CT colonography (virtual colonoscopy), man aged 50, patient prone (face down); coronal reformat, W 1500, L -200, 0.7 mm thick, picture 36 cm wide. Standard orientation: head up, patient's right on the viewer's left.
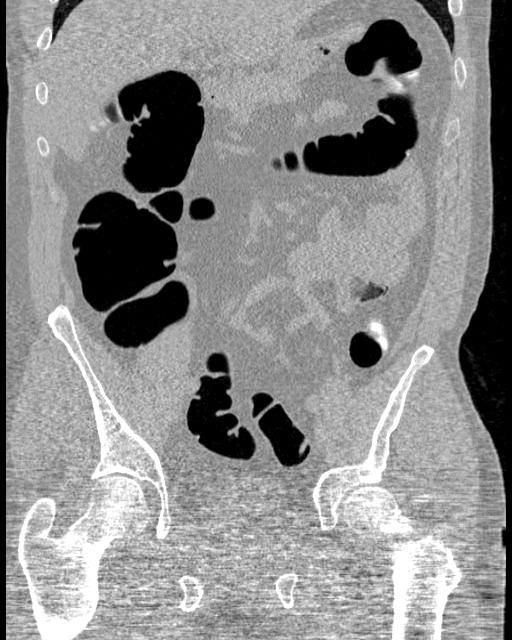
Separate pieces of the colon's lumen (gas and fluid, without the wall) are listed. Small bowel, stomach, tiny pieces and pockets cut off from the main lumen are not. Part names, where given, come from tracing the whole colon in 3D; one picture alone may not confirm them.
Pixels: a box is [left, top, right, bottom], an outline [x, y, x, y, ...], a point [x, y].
13 separate pieces of colon lumen.
| Part | Side | Place | Width | Content |
| --- | --- | --- | --- | --- |
| cecum-ascending junction | on the patient's right | [73, 192, 176, 310] | 5.2 cm | gas-filled, no fluid |
| cecum | on the patient's right | outline [169, 282, 178, 282, 186, 290, 188, 301, 184, 315, 163, 326, 155, 336, 145, 342, 141, 341, 137, 346, 116, 344, 108, 337, 105, 322, 113, 311, 125, 303, 152, 297] | 2.9 cm | no fluid |
| transverse colon running into the right colic (hepatic) flexure | on the patient's right | [119, 71, 203, 191] | 4.3 cm | gas only |
| transverse colon | on the patient's right | [150, 192, 182, 221] | 1.7 cm | gas only |
| sigmoid colon | on the patient's right | outline [203, 376, 212, 379, 227, 376, 229, 379, 229, 387, 225, 389, 225, 394, 230, 398, 229, 407, 218, 409, 214, 414, 232, 414, 237, 420, 226, 431, 227, 436, 238, 438, 240, 428, 248, 432, 254, 445, 248, 458, 234, 458, 211, 450, 199, 442, 200, 435, 192, 433, 189, 428, 189, 407, 193, 399, 201, 398, 197, 392] | 2.0 cm | no fluid |
| transverse colon | on the patient's right | [190, 199, 213, 218] | 1.4 cm | no fluid |
| sigmoid colon | near the midline | [208, 354, 227, 372] | 1.1 cm | no fluid |
| sigmoid colon | near the midline | [252, 394, 272, 415] | 1.0 cm | filled with gas |
| sigmoid colon | near the midline | outline [276, 405, 280, 405, 291, 422, 291, 426, 303, 436, 298, 445, 297, 456, 300, 457, 308, 446, 308, 452, 297, 463, 282, 463, 270, 439, 259, 425, 263, 415] | 2.0 cm | no fluid |
| transverse colon | on the patient's left | [285, 154, 296, 168] | 0.8 cm | gas only |
| transverse colon near the splenic flexure | on the patient's left | outline [391, 97, 407, 100, 416, 130, 413, 144, 405, 149, 403, 158, 394, 167, 372, 175, 339, 175, 306, 166, 305, 147, 313, 143, 317, 149, 320, 138, 351, 135, 355, 139, 357, 132, 364, 132, 364, 124, 376, 116, 395, 124, 392, 116, 379, 107, 380, 100] | 3.2 cm | gas only |
| splenic flexure | on the patient's left | outline [388, 19, 399, 23, 408, 37, 416, 43, 420, 63, 413, 69, 394, 72, 388, 65, 388, 57, 381, 56, 374, 60, 370, 72, 351, 72, 345, 59, 348, 48, 361, 41, 372, 24] | 2.5 cm | gas-filled, no fluid |
| junction of the sigmoid and descending colon | on the patient's left | [350, 333, 380, 366] | 2.0 cm | gas, with bright residue at its wall |